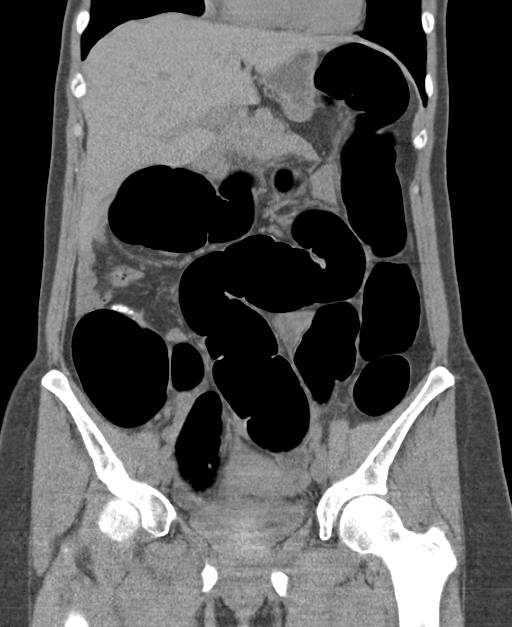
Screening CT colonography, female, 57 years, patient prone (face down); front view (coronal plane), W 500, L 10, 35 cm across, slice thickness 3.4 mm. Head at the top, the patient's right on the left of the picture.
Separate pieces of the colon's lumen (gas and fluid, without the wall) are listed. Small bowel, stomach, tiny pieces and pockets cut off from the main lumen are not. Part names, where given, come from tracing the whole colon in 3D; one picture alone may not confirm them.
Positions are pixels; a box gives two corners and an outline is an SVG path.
The open lumen of the colon shows in 10 places.
Ascending colon, on the patient's right, at x1=73 y1=310 x2=167 y2=425: 5.8 cm wide, filled with gas. Transverse colon running into the right colic (hepatic) flexure, on the patient's right, at x1=110 y1=166 x2=251 y2=251: 4.4 cm wide, gas-filled, no fluid. Cecum-ascending junction, on the patient's right, at x1=173 y1=345 x2=202 y2=387: 2.0 cm wide, gas only. Cecum, on the patient's right, at outline M206 393L215 394L219 401L220 408L217 415L219 428L211 458L206 460L205 467L196 475L192 473L191 464L185 462L179 455L178 445L196 401Z: 2.4 cm wide, no fluid. Sigmoid colon, across the midline, at outline M311 212L335 216L361 248L363 272L351 295L313 301L293 309L270 310L249 301L245 295L222 290L228 301L240 302L266 324L276 346L269 358L286 361L305 399L304 433L293 446L275 449L254 438L248 425L253 416L241 417L217 384L214 366L226 356L221 352L213 357L206 343L209 335L192 327L182 307L180 288L185 271L195 261L209 254L224 253L232 244L257 235L302 250L324 271L325 257L316 253L312 245H302L294 234L297 220Z: 4.5 cm wide, gas-filled, no fluid. Sigmoid colon, on the patient's left, at x1=295 y1=303 x2=357 y2=398: 3.7 cm wide, filled with gas. Splenic flexure, on the patient's left, at outline M351 44H360L389 58L400 71L407 89V100L400 114L370 129L363 127V116L368 111L348 103V99L357 95L355 91L336 97L316 83L326 57Z: 3.4 cm wide, gas only. Transverse colon near the splenic flexure, on the patient's left, at x1=342 y1=136 x2=404 y2=254: 3.8 cm wide, gas only. Sigmoid-descending junction, on the patient's left, at x1=355 y1=357 x2=407 y2=413: 3.1 cm wide, no fluid. Transverse colon, on the patient's left, at x1=361 y1=263 x2=418 y2=356: 3.7 cm wide, filled with gas.